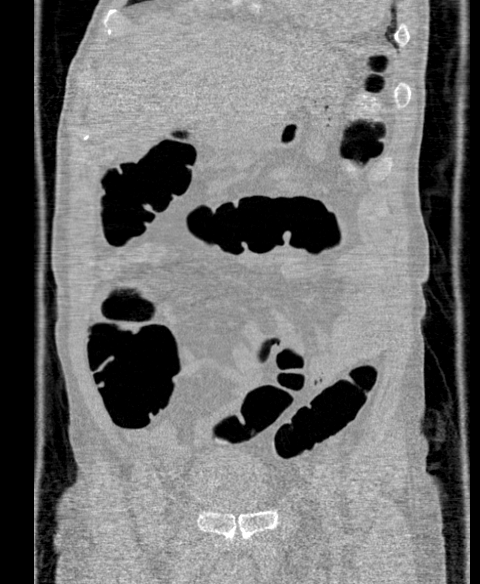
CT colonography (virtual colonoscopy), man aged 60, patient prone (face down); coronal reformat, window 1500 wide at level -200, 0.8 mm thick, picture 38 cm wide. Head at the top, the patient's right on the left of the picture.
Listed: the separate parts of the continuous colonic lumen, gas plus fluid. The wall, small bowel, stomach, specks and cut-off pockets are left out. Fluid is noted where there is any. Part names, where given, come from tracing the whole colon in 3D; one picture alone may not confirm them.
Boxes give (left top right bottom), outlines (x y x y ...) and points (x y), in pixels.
10 separate pieces of colon lumen.
| Part | Side | Place | Width | Content |
| --- | --- | --- | --- | --- |
| cecum | on the patient's right | (88 291 179 427) | 5.0 cm | a trace of fluid |
| transverse colon running into the right colic (hepatic) flexure | on the patient's right | outline (164 140 190 144 194 149 194 161 184 165 190 171 185 191 179 195 171 193 162 210 147 210 154 216 142 221 142 233 121 245 109 243 102 216 104 206 96 194 98 177 113 169 117 172 122 164 137 164) | 4.0 cm | a trace of fluid |
| transverse colon | across the midline | (187 196 339 253) | 3.9 cm | gas |
| sigmoid colon | near the midline | outline (267 385 285 391 292 399 271 423 258 431 252 428 249 438 239 442 232 442 215 433 215 428 219 424 233 416 243 426 246 421 241 411 248 393) | 2.8 cm | gas |
| sigmoid colon | on the patient's left | outline (367 366 375 371 375 379 369 389 362 390 365 400 354 417 309 449 289 457 280 455 275 444 278 430 284 424 291 424 301 408 311 409 311 402 337 382 346 381 360 389 362 387 350 373) | 3.1 cm | gas |
| sigmoid colon | on the patient's left | (277 349 302 369) | 1.4 cm | gas |
| sigmoid colon | on the patient's left | (278 373 303 389) | 1.2 cm | gas |
| transverse colon | on the patient's left | outline (363 96 365 99 378 101 381 106 372 113 359 115 382 121 385 124 386 135 377 140 382 144 380 153 369 157 365 162 361 160 358 172 349 174 346 173 348 165 355 163 352 158 342 155 341 148 347 142 346 130 351 117 356 115 353 112 354 101) | 2.5 cm | 15% of it is fluid, near 190 HU, fluid at (353 99 381 111) |
| transverse colon near the splenic flexure | on the patient's left | (367 76 382 91) | 0.9 cm | gas |
| transverse colon near the splenic flexure | on the patient's left | (370 56 386 71) | 0.9 cm | gas |